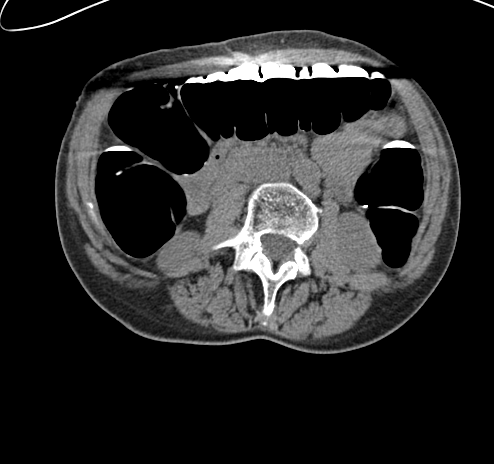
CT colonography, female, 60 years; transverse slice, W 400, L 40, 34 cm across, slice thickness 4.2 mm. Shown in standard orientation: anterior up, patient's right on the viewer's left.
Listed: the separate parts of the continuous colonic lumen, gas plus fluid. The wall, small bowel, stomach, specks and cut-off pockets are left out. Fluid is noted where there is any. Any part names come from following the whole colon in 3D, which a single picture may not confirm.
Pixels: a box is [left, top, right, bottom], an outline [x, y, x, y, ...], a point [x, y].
The fluid lies against the front wall of the bowel, so the patient is prone.
The slice lies about 4 cm above the iliac crests. Colon lumen: 6 pieces.
Ascending colon, on the patient's right, at [97, 166, 184, 256]: 4.4 cm wide. Ascending colon, on the patient's right, at outline [112, 147, 127, 148, 130, 153, 136, 155, 139, 159, 121, 163, 114, 166, 99, 168, 99, 162, 101, 157, 106, 152, 107, 149]: 1.3 cm wide, about 15% fluid, contrast-tagged, about 880 HU, up to 3 mm deep, fluid at [107, 147, 128, 151]. Transverse colon, on the patient's right, at outline [147, 85, 159, 86, 166, 93, 167, 98, 156, 103, 162, 112, 180, 106, 185, 119, 204, 143, 206, 154, 196, 169, 172, 170, 160, 158, 123, 139, 111, 125, 109, 117, 117, 101, 125, 93]: 3.3 cm wide. Transverse colon, across the midline, at [182, 64, 389, 139]: 3.8 cm wide, 20% of it is fluid, tagged (1460 HU), up to 16 mm deep, fluid at [185, 64, 382, 86]. Transverse colon, on the patient's left, at [357, 142, 422, 209]: 3.0 cm wide, fluid fills about 5%, tagged bright, near 1340 HU, up to 5 mm deep, fluid at [386, 142, 412, 149]. Descending colon, on the patient's left, at [371, 210, 414, 265]: 2.5 cm wide.